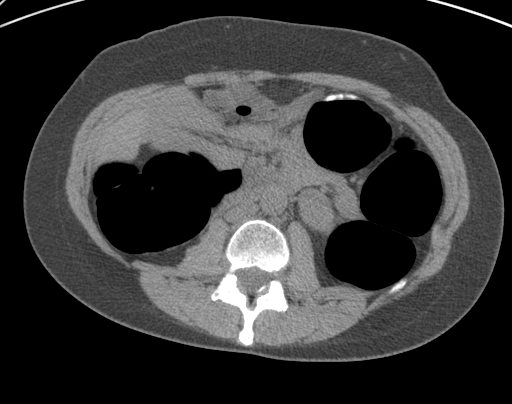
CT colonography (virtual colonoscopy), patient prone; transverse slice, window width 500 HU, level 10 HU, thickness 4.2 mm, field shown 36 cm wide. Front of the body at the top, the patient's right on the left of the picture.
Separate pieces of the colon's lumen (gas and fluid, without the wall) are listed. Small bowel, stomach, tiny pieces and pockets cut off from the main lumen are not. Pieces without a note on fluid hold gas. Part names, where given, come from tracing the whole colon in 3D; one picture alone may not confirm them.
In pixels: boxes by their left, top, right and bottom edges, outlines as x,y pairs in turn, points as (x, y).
Level: about 7 cm above the top of the iliac crests. 5 separate pieces of colon lumen.
1. Colon, on the patient's right: outline (124,167,130,169,132,173,122,180,97,192,96,181,103,172,106,170); 1.1 cm wide.
2. Colon, on the patient's right: (l=98, t=154, r=220, b=251); 4.4 cm wide.
3. Colon, on the patient's left: (l=305, t=102, r=388, b=165); 4.2 cm wide.
4. Colon, on the patient's left: (l=327, t=222, r=413, b=287); 4.3 cm wide.
5. Colon, on the patient's left: (l=361, t=152, r=440, b=234); 5.0 cm wide.